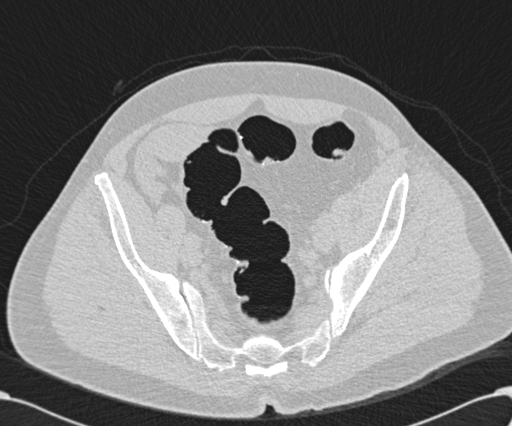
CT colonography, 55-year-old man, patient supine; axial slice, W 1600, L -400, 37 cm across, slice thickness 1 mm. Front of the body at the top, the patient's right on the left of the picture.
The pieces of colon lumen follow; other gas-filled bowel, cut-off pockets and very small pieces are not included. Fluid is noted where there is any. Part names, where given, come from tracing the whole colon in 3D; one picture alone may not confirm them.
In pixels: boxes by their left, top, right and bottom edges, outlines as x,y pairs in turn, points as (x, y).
Level: about 9 cm below the top of the iliac crests. 3 separate pieces of colon lumen.
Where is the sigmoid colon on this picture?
Sigmoid colon near the rectum, near the midline, outline (221,129,234,133,237,147,233,151,216,144,215,148,237,160,240,176,221,197,220,204,226,206,236,190,247,187,258,194,268,210,261,223,273,222,287,235,288,249,279,260,291,272,293,295,287,311,275,319,259,320,242,308,250,297,237,293,234,274,239,268,241,274,249,261,231,256,233,247,217,237,213,220,194,215,187,204,191,188,184,182,184,163,210,141,214,131), 3.4 cm wide; near the midline, (l=238, t=116, r=295, b=160), 2.6 cm wide; on the patient's left, (l=313, t=122, r=353, b=158), 1.8 cm wide.